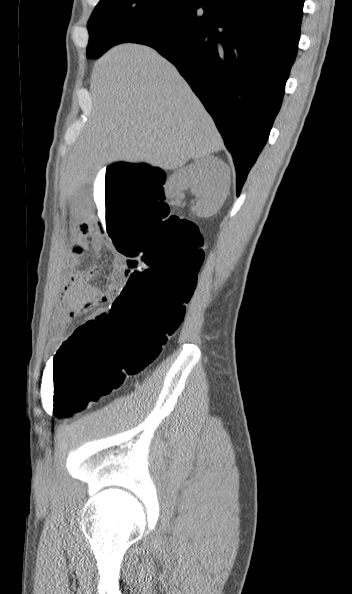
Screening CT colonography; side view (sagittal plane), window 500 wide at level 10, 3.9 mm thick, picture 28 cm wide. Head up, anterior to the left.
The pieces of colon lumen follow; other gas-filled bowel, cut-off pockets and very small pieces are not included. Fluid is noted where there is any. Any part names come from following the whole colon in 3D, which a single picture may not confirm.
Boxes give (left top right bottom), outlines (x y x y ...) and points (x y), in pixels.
Patient prone (face down): fluid settles along the anterior wall.
The plane lies 8 cm right of the midline. Colon lumen: one piece.
1. Ascending colon near the right colic (hepatic) flexure: outline (120 163 157 168 163 173 163 182 159 184 163 198 155 202 164 203 168 212 159 219 165 222 175 216 194 224 202 239 197 249 203 257 191 295 180 303 184 306 182 319 171 333 164 333 165 341 151 361 134 373 121 367 123 378 118 386 96 399 88 399 83 407 64 415 50 413 41 392 50 357 80 327 102 314 110 316 131 275 152 267 143 259 143 249 135 255 118 250 99 216 94 182 101 169); 5.0 cm wide; 5% of it is fluid, tagged bright, near 1330 HU, up to 12 mm deep, fluid at (94 168 106 223) and (41 356 55 413).